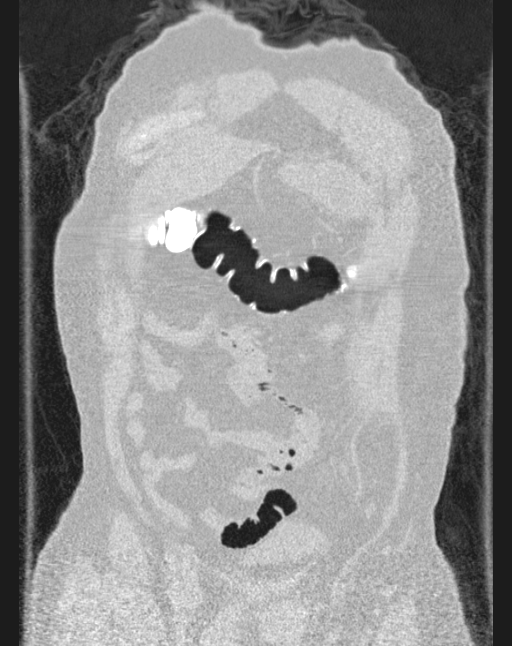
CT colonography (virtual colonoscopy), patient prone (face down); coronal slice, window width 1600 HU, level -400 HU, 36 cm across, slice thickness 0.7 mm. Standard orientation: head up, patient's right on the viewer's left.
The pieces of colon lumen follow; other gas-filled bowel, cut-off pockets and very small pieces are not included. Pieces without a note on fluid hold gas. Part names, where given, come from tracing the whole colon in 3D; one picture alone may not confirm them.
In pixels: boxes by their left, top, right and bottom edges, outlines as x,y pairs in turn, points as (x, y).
Colon lumen: one piece.
Colon, across the midline, at outline (175,208,205,213,197,221,200,230,208,227,212,213,227,218,230,228,238,227,253,241,249,244,256,251,255,260,267,261,272,270,298,270,310,258,322,258,337,272,337,287,292,309,266,312,252,308,233,292,230,276,220,274,213,263,202,267,197,262,194,240,189,247,173,252,162,242,151,244,147,239,149,226,155,225,165,211): 3.0 cm wide, fluid fills about 20%, contrast-tagged, about 1240 HU, fluid at (l=146, t=208, r=207, b=252) and (l=254, t=261, r=268, b=269).